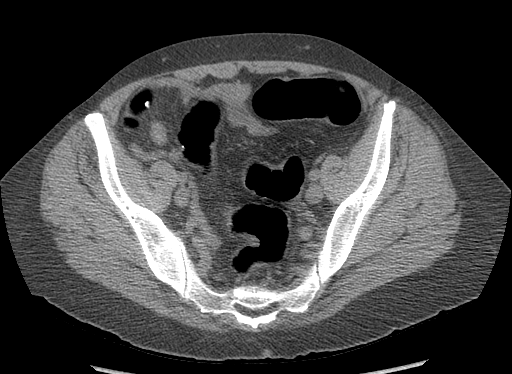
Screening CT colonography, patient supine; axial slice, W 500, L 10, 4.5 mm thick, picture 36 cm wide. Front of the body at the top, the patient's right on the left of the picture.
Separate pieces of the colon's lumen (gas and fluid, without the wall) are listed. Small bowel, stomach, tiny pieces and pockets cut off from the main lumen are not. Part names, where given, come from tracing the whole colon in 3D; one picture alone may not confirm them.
Pixels: a box is [left, top, right, bottom], an outline [x, y, x, y, ...], a point [x, y].
Height: about 8 cm below the top of the iliac crests. Colon lumen: 5 pieces.
Sigmoid colon, on the patient's right, at outline [205, 104, 215, 110, 215, 116, 210, 126, 210, 136, 204, 147, 205, 154, 201, 160, 189, 155, 189, 149, 180, 136, 184, 131, 187, 118]: 1.9 cm wide, gas-filled, no fluid. Sigmoid colon near the rectum, near the midline, at outline [249, 207, 265, 207, 271, 211, 273, 209, 281, 212, 285, 222, 285, 238, 278, 245, 281, 247, 277, 250, 279, 252, 275, 254, 276, 256, 266, 257, 260, 252, 261, 250, 257, 250, 251, 252, 246, 262, 241, 265, 237, 264, 242, 262, 238, 260, 244, 251, 246, 249, 257, 250, 261, 245, 261, 239, 254, 232, 241, 226, 244, 221, 241, 219, 244, 215, 241, 213]: 2.1 cm wide, no fluid. Sigmoid colon, near the midline, at outline [292, 159, 298, 160, 302, 177, 298, 190, 288, 198, 276, 199, 271, 196, 262, 195, 256, 191, 254, 185, 252, 187, 247, 185, 246, 181, 253, 167, 257, 171, 260, 169, 268, 171, 270, 175, 274, 171, 284, 175, 285, 166]: 1.7 cm wide, no fluid. Sigmoid colon, on the patient's left, at [254, 80, 330, 118]: 2.6 cm wide, gas-filled, no fluid. Sigmoid colon, on the patient's left, at [330, 88, 358, 123]: 1.8 cm wide, gas-filled, no fluid.